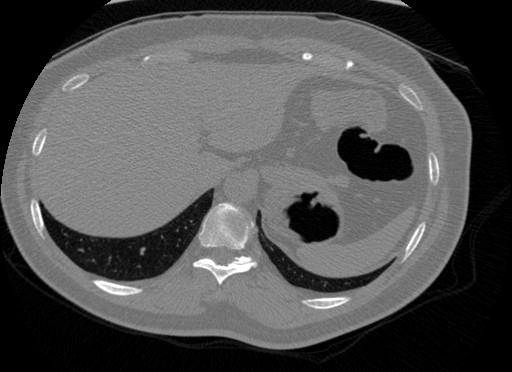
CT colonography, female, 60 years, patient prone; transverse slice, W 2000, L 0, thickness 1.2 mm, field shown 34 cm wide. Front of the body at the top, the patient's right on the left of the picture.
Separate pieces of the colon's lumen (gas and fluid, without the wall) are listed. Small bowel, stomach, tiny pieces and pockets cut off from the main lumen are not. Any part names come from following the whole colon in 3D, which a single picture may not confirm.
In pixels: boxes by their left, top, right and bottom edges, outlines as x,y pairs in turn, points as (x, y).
The slice lies about 18 cm above the top of the iliac crests. Colon lumen: one piece.
1. Left colic (splenic) flexure, on the patient's left: outline (355,128,364,131,358,134,360,138,369,138,376,142,373,148,375,154,384,145,394,145,405,150,410,160,410,174,402,179,372,180,352,172,339,154,338,142,343,132); 2.2 cm wide; gas only.